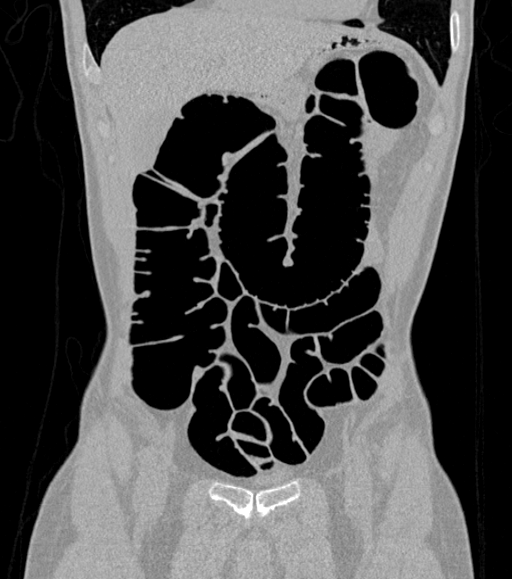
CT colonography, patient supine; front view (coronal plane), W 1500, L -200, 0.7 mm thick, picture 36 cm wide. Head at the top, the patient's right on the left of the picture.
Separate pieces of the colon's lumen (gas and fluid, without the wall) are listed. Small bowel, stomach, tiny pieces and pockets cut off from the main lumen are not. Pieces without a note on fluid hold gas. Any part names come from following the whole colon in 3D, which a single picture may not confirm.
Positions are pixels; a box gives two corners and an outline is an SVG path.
Colon lumen: 9 pieces.
1. Cecum near the ascending colon, on the patient's right: x1=130 y1=229 x2=226 y2=409; 4.0 cm wide.
2. Ascending colon, on the patient's right: x1=133 y1=175 x2=199 y2=227; 2.8 cm wide.
3. Hepatic flexure running into the ascending colon, on the patient's right: outline M203 94H216L222 97L223 104L228 103V96L246 99L274 121L273 128L262 131L239 149L223 152L222 171L215 177L219 187L206 197L154 167L175 118L183 119L182 108Z; 4.2 cm wide.
4. Transverse colon near the hepatic flexure, on the patient's left: outline M323 94H337L361 109L360 132L348 142L361 144L363 167L357 175L367 176L369 189L362 193L368 203L359 206L369 209L363 221L367 232L364 239L355 238L362 254L338 288L289 307L245 288L220 246L225 201L219 196L228 192L232 167L274 134L286 155L281 165L286 192L275 196L285 201L286 217L282 232L266 241L284 238L281 264L292 266L298 237L292 229L303 211L298 206L305 186L303 158L322 156L308 151L305 125L313 116L347 125L322 112Z; 4.3 cm wide; a trace of fluid.
5. Sigmoid colon, on the patient's left: x1=307 y1=369 x2=351 y2=405; 1.8 cm wide.
6. Transverse colon near the left colic (splenic) flexure, on the patient's left: x1=315 y1=59 x2=357 y2=95; 2.2 cm wide.
7. Sigmoid colon, on the patient's left: outline M356 366L366 373L376 384L372 393L367 398L364 399L359 397L357 394L352 378V370L353 367Z; 1.4 cm wide.
8. Left colic (splenic) flexure, on the patient's left: x1=359 y1=51 x2=417 y2=128; 3.5 cm wide.
9. Sigmoid colon, on the patient's left: outline M367 354L374 355L379 358L383 363V368L378 376L361 364V359L363 356Z; 1.1 cm wide.